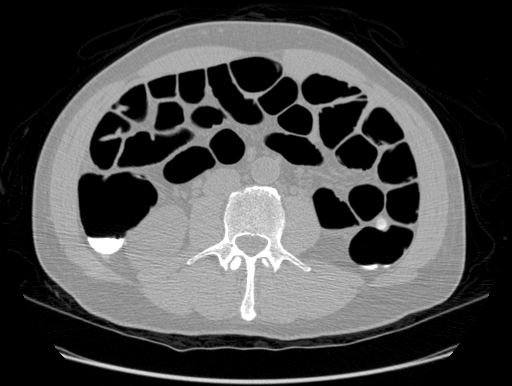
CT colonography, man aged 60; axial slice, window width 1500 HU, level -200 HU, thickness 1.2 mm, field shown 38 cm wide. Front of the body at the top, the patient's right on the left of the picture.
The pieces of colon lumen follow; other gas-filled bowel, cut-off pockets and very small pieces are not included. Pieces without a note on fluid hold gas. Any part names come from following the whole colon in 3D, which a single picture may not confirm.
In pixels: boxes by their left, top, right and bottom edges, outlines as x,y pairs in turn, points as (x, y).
The fluid lies against the posterior wall of the bowel, so the patient is supine (lying on the back).
The slice lies about 4 cm above the iliac crests. Colon lumen: 2 pieces.
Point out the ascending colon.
On the patient's right, (l=78, t=172, r=156, b=254), 4.0 cm wide, about 10% fluid, tagged (1040 HU), up to 15 mm deep, fluid at (l=87, t=235, r=123, b=254).
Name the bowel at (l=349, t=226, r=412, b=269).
Descending colon, 2.8 cm wide, about 5% fluid, tagged bright, near 390 HU, up to 5 mm deep, fluid at (l=361, t=263, r=386, b=269).
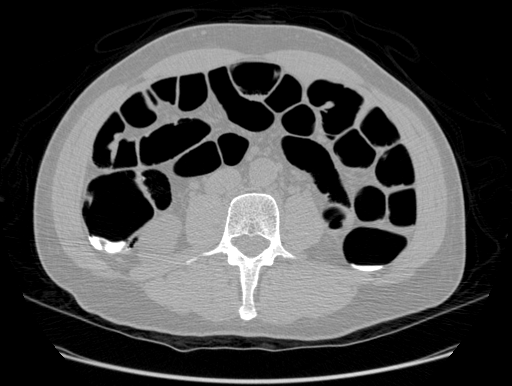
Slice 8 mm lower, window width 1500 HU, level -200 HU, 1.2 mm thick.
The open lumen of the colon shows in 3 places.
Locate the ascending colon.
On the patient's right, (l=83, t=171, r=153, b=253), 3.9 cm wide, about 10% fluid, tagged bright, near 840 HU, up to 15 mm deep, fluid at (l=88, t=234, r=125, b=253); on the patient's right, outline (149,170,158,171,163,174,169,184,170,201,169,204,163,209,157,207,155,200,152,197,153,192,151,192,149,187,144,182,147,178,143,175,143,173), 1.5 cm wide.
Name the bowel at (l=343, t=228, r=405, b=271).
Descending colon, 3.1 cm wide, about 10% fluid, tagged bright, near 780 HU, up to 7 mm deep, fluid at (l=352, t=263, r=383, b=271).
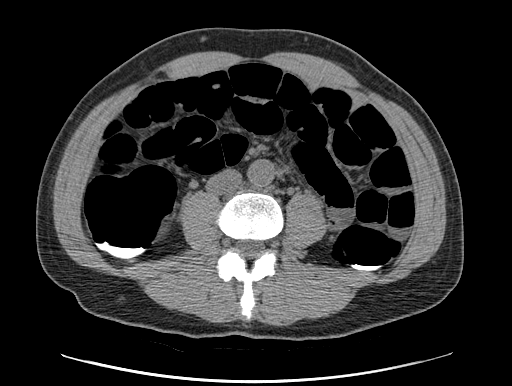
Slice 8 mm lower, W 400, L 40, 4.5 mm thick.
The open lumen of the colon shows in 2 places.
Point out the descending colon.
On the patient's left, (l=340, t=227, r=389, b=269), 2.8 cm wide, about 10% fluid, contrast-tagged, about 690 HU, up to 6 mm deep, fluid at (l=352, t=262, r=380, b=269).
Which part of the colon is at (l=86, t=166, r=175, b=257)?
Ascending colon, 5.0 cm wide, 10% of it is fluid, tagged bright, near 870 HU, fluid at (l=96, t=239, r=143, b=257).